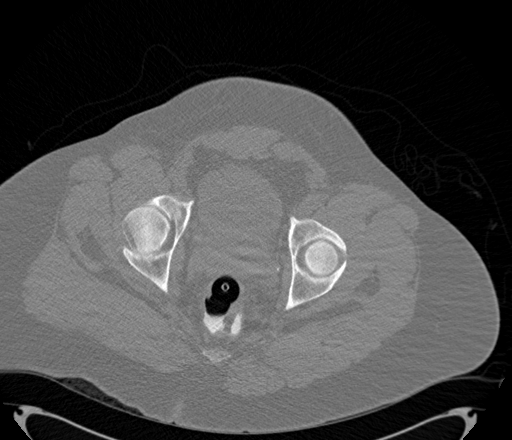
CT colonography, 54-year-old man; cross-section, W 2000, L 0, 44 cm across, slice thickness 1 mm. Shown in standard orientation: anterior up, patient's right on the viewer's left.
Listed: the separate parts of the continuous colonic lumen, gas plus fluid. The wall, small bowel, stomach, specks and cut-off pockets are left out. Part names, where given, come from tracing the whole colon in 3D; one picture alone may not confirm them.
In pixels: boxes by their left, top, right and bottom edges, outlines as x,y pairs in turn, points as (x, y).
Position: supine (face up), as the fluid layers on the posterior side.
Height: about 13 cm below the iliac crests. Colon lumen: 2 pieces.
1. Rectum: outline (221,278,232,279,237,284,238,293,236,298,229,303,227,309,221,313,225,316,224,327,219,332,214,333,209,329,205,322,205,314,208,311,206,299,207,301,210,299,213,284,216,280); 2.2 cm wide; about 30% fluid, tagged bright, near 560 HU, up to 19 mm deep, fluid at (l=205, t=312, r=225, b=333).
2. Rectum: outline (237,312,240,314,242,321,238,333,233,337,230,332,230,326,232,319); 0.9 cm wide; filled with fluid, tagged (570 HU).